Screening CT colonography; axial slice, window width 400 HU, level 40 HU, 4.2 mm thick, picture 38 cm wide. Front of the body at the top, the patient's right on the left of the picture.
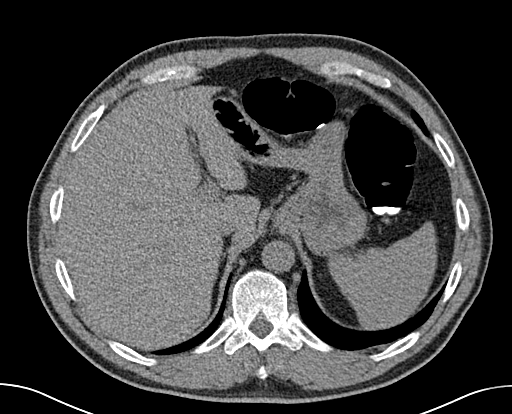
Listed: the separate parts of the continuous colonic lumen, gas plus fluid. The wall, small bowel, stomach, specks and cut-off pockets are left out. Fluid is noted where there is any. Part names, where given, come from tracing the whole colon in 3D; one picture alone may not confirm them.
Pixels: a box is [left, top, right, bottom], an outline [x, y, x, y, ...], a point [x, y].
The fluid lies against the back wall of the bowel, so the patient is supine (face up).
Height: about 17 cm above the top of the iliac crests. The open lumen of the colon shows in 2 places.
Transverse colon, near the midline, at [244, 80, 333, 131]: 2.8 cm wide. Splenic flexure, on the patient's left, at [346, 113, 414, 213]: 4.0 cm wide, fluid fills about 5%, tagged bright, near 910 HU, up to 7 mm deep, fluid at [372, 205, 399, 213].